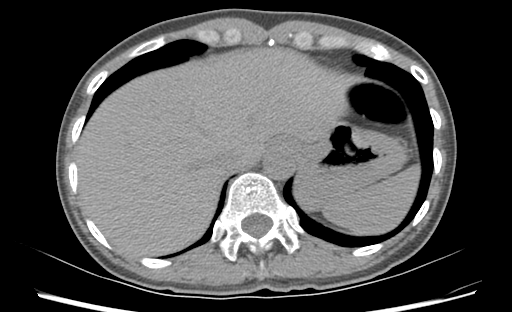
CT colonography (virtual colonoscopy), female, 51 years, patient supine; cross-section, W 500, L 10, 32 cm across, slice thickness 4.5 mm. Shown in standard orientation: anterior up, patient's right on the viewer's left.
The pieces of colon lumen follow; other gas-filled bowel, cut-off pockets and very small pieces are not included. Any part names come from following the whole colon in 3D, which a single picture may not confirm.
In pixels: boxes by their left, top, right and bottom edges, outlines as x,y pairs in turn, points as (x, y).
Level: about 15 cm above the top of the iliac crests. One piece of colon lumen.
| Part | Side | Place | Width | Content |
| --- | --- | --- | --- | --- |
| left colic (splenic) flexure | on the patient's left | (l=357, t=87, r=400, b=118) | 1.7 cm | gas only |